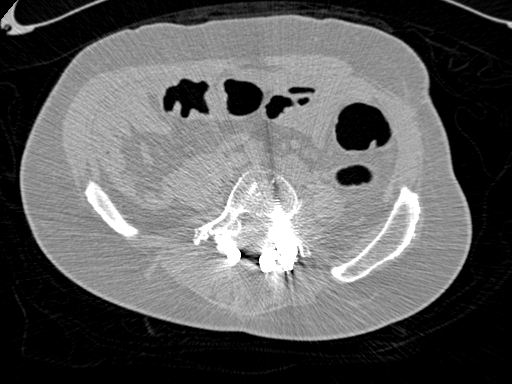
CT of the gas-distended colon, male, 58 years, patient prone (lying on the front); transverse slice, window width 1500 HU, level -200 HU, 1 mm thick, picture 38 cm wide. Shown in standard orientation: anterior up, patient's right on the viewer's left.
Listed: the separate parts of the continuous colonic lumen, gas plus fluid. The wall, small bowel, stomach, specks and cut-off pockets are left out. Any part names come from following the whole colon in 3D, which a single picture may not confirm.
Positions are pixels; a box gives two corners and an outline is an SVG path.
The slice lies about 1 cm below the top of the iliac crests. Colon lumen: 4 pieces.
Sigmoid colon, on the patient's right, at outline M181 80H187L193 83L204 82L207 85L202 94V100L207 112L191 107L188 110L187 115L183 116L181 113L183 107L178 99L174 101L171 109L165 108L164 97L167 90L177 86Z: 1.8 cm wide, gas only. Sigmoid colon, near the midline, at x1=224 y1=80 x2=261 y2=114: 2.2 cm wide, gas-filled, no fluid. Junction of the sigmoid and descending colon, on the patient's left, at x1=336 y1=103 x2=389 y2=149: 3.0 cm wide, no fluid. Descending colon, on the patient's left, at x1=337 y1=166 x2=370 y2=184: 1.3 cm wide, gas only.